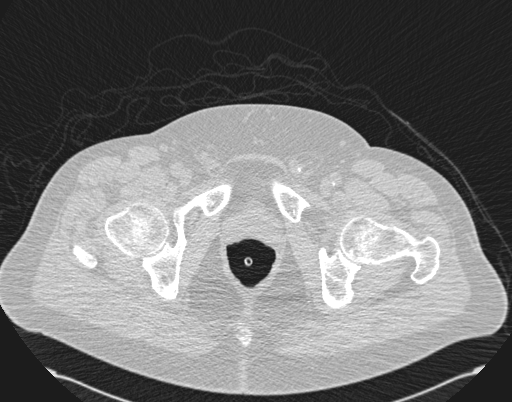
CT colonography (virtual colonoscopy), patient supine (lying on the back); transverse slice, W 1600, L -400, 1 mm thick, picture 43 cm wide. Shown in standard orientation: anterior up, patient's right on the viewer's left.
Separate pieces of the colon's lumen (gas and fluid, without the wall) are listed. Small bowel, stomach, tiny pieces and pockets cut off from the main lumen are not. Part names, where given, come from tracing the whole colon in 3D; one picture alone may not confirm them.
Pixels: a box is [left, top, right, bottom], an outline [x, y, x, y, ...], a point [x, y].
Level: about 16 cm below the top of the iliac crests. The open lumen of the colon shows in one place.
1. Rectum, near the midline: [227, 239, 274, 285]; 3.4 cm wide; gas-filled, no fluid.